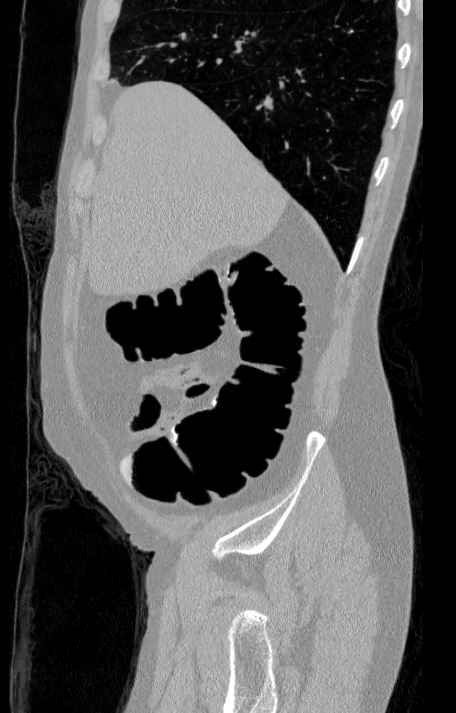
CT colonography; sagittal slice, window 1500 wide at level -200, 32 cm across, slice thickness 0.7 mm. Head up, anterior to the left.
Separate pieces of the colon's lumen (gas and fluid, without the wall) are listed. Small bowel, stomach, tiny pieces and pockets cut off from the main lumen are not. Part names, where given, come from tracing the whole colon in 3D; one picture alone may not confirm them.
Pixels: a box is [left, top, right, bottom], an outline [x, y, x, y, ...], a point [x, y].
Position: prone, as the fluid layers on the anterior side.
The plane lies 11 cm right of the midline. The open lumen of the colon shows in 2 places.
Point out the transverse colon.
Outline [207, 271, 215, 273, 225, 309, 225, 313, 219, 313, 223, 324, 217, 326, 220, 333, 214, 341, 203, 348, 150, 360, 144, 359, 140, 347, 135, 346, 137, 359, 127, 359, 123, 346, 107, 329, 108, 310, 121, 302, 129, 302, 135, 310, 139, 296, 150, 297, 156, 308, 158, 295, 166, 289, 172, 290, 175, 304, 180, 306, 182, 287], 3.5 cm wide, gas only.
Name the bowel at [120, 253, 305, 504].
Stretch from the right colic (hepatic) flexure to the cecum, 5.0 cm wide, a little fluid, contrast-tagged, about 240 HU, up to 11 mm deep, fluid at [170, 423, 180, 441] and [120, 454, 134, 486].